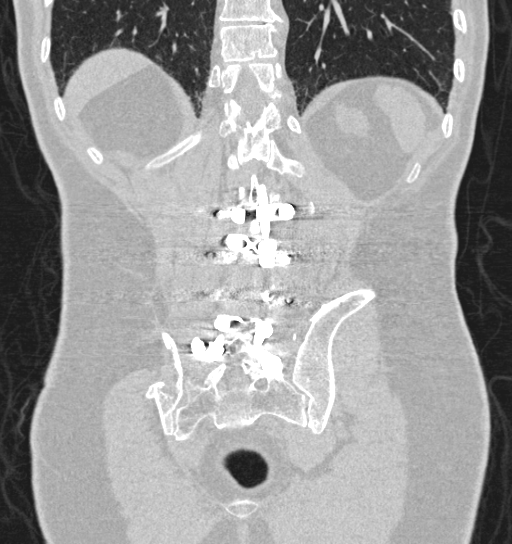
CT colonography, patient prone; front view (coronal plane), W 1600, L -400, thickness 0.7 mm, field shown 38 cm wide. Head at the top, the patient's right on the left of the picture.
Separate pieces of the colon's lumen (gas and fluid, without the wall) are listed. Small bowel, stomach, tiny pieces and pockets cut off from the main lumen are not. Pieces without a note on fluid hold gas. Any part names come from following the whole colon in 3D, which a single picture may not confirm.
Boxes give (left top right bottom), outlines (x y x y ...) and points (x y), in pixels.
One piece of colon lumen.
1. Rectum, near the midline: (227 452 266 487); 2.4 cm wide.